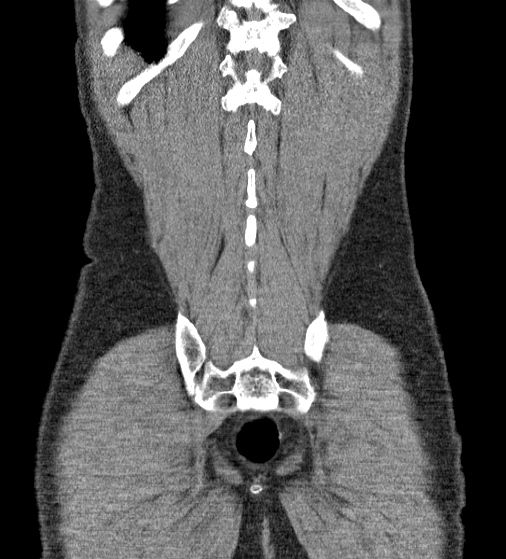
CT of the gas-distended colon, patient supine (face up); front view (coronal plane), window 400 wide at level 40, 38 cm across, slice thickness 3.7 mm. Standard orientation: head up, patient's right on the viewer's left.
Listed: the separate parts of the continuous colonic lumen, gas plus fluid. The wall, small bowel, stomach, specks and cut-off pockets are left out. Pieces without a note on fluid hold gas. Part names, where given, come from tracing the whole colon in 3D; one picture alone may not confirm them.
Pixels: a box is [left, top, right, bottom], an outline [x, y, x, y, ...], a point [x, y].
Colon lumen: one piece.
1. Rectum, near the midline: [242, 425, 275, 457]; 2.1 cm wide.